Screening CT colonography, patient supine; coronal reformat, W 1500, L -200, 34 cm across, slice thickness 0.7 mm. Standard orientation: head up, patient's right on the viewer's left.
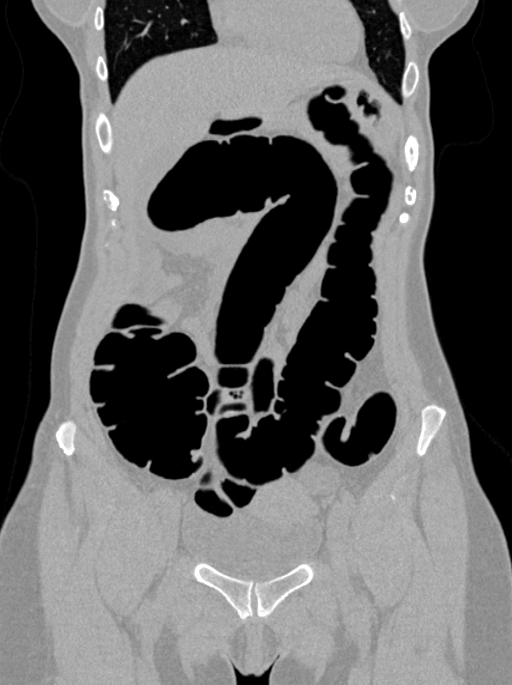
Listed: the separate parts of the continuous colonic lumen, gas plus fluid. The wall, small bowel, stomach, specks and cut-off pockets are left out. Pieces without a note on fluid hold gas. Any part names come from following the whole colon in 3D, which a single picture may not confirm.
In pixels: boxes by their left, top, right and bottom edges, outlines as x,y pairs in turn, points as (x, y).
6 separate pieces of colon lumen.
1. Cecum near the ascending colon, on the patient's right: (l=90, t=328, r=208, b=478); 5.3 cm wide.
2. Ascending colon near the cecum, on the patient's right: outline (127,304,138,305,139,307,143,308,146,311,147,315,159,320,159,324,133,324,126,327,115,327,113,323,119,310); 1.4 cm wide.
3. Transverse colon running into the hepatic flexure, across the midline: outline (239,135,267,138,269,145,277,137,304,141,330,171,336,195,329,228,311,258,284,286,249,361,223,363,216,355,217,320,230,275,256,226,291,195,283,194,274,201,269,195,259,210,237,209,232,215,205,218,192,227,173,230,154,224,148,206,158,184,190,147,202,141,216,141,219,145,225,141,229,145); 4.9 cm wide.
4. Transverse colon, on the patient's left: outline (336,86,343,94,332,98,326,92,324,100,344,105,357,133,391,175,386,205,369,232,373,341,360,359,343,353,355,367,342,386,323,382,337,390,339,405,315,420,308,458,294,471,282,466,279,477,255,484,224,465,217,423,246,416,247,427,234,435,246,440,260,419,281,418,275,405,285,400,278,386,289,353,316,304,329,301,321,290,327,269,337,267,328,262,328,253,338,226,346,223,343,214,355,199,370,197,357,193,351,182,353,172,369,162,355,162,348,144,330,142,308,113,312,99); 3.7 cm wide.
5. Transverse colon, near the midline: (l=219, t=368, r=246, b=387); 1.3 cm wide.
6. Sigmoid colon near the descending colon, on the patient's left: outline (379,393,387,394,395,407,394,424,388,439,377,453,368,453,367,459,360,464,349,465,334,458,323,439,328,426,333,420,343,418,339,441,346,442,365,402); 2.5 cm wide.